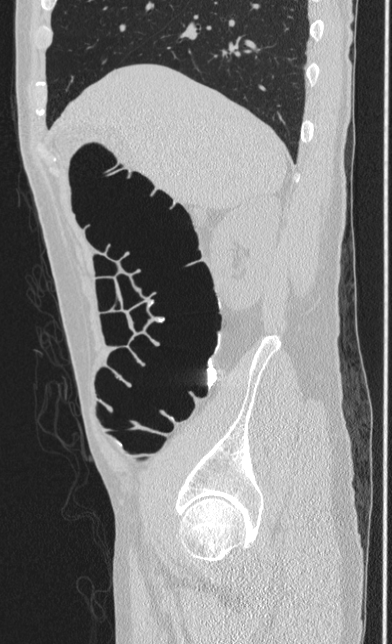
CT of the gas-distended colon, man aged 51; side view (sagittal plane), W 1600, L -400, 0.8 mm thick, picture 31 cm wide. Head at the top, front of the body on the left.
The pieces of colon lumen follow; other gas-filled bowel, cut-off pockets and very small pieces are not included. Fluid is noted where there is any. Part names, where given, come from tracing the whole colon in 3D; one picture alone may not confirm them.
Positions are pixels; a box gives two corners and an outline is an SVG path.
The fluid lies against the back wall of the bowel, so the patient is supine (face up).
The plane lies 8 cm right of the midline. Colon lumen: one piece.
1. Stretch from the ascending colon to the cecum: outline M90 143L115 159L102 173L106 177L126 170L129 179L136 172L152 184L150 197L161 190L172 200L169 210L176 204L183 208L200 253L183 266L203 262L220 299L215 332L220 342L208 357L216 378L205 395L188 390L193 408L179 421L158 410L172 424L170 431L128 420L129 431L165 438L149 453L127 451L97 415L98 402L114 411L97 396L102 368L132 386L108 365L111 352L126 348L144 367L130 343L143 335L158 347L147 329L166 318L150 310L157 292L144 295L136 285L133 275L141 269L122 266L130 252L114 259L107 253L110 243L97 249L86 237L91 225L82 227L76 218L70 165Z; 5.2 cm wide; a little fluid, contrast-tagged, about 3020 HU, up to 9 mm deep, fluid at x1=205 y1=359 x2=216 y2=387.